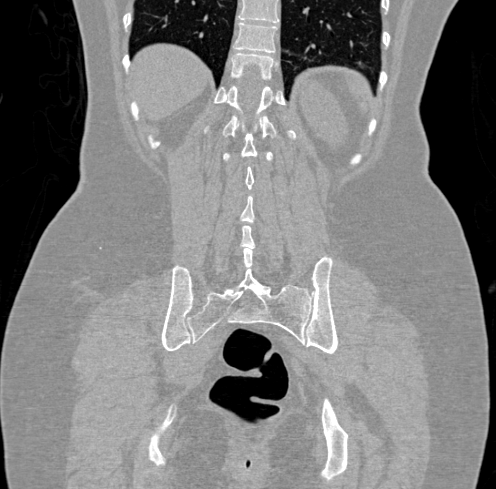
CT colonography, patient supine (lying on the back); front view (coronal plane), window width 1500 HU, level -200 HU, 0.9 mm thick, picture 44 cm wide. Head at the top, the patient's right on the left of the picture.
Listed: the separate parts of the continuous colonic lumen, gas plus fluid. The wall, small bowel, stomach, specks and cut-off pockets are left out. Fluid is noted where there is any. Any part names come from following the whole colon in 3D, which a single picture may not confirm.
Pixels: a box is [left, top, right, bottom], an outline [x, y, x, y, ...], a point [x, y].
One piece of colon lumen.
| Part | Side | Place | Width |
| --- | --- | --- | --- |
| rectum near the sigmoid colon | near the midline | outline [239, 329, 269, 341, 270, 347, 261, 364, 277, 353, 287, 377, 286, 391, 279, 399, 257, 395, 248, 398, 250, 402, 278, 408, 277, 412, 264, 418, 256, 417, 253, 421, 210, 398, 215, 383, 223, 377, 260, 378, 263, 375, 259, 366, 242, 370, 225, 360, 225, 343] | 3.4 cm |